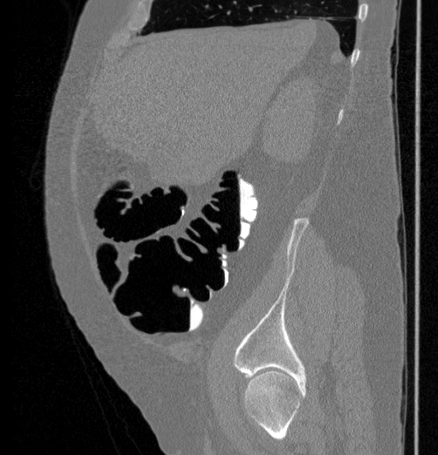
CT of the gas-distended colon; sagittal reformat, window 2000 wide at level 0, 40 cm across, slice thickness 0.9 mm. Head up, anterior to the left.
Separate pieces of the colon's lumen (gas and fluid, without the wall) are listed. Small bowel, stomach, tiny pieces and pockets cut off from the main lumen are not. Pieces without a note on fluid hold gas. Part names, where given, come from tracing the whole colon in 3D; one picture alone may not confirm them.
Boxes give (left top right bottom), outlines (x y x y ...) and points (x y), in pixels.
Position: supine (face up), as the fluid layers on the posterior side.
The plane lies 10 cm right of the midline. The open lumen of the colon shows in 2 places.
1. Transverse colon: outline (122 182 127 187 115 189 131 195 115 199 124 202 119 210 121 215 132 207 133 200 137 199 142 205 143 194 152 197 151 192 159 187 166 195 171 193 171 187 177 187 186 197 185 203 178 207 179 218 136 239 117 241 113 236 106 236 105 228 97 224 95 210 106 192); 2.9 cm wide; gas, with bright residue at its wall.
2. Stretch from the ascending colon to the cecum: outline (226 172 249 183 257 200 243 246 215 248 225 255 226 285 214 289 206 283 203 301 187 287 171 286 174 295 201 308 196 328 152 333 136 328 131 319 143 314 123 314 114 298 130 261 142 256 137 245 168 236 185 261 193 258 183 252 180 238 207 254 187 229 199 238 191 222 200 218 218 233 221 225 202 210 206 205 220 210 211 201 230 188 220 186); 4.3 cm wide; 15% of it is fluid, tagged (1070 HU), up to 19 mm deep, fluid at (237 179 257 248), (218 255 228 285) and (188 299 202 330).